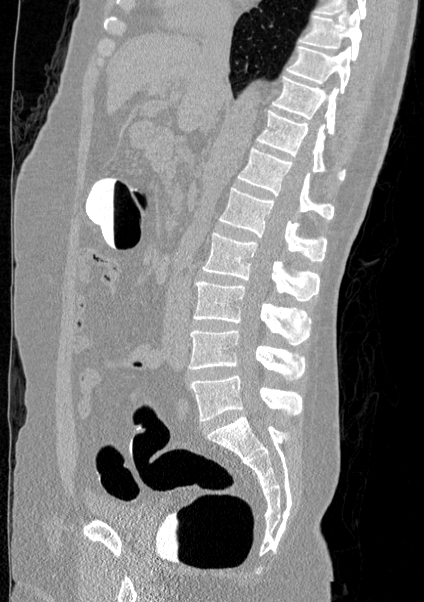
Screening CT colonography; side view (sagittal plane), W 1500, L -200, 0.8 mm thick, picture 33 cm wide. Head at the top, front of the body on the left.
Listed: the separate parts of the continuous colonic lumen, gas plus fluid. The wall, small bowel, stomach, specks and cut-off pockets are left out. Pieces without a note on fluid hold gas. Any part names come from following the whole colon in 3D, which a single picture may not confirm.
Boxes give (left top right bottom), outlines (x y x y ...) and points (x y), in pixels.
Patient prone: fluid settles along the anterior wall.
The plane lies in the midline. Colon lumen: 5 pieces.
Transverse colon at (86 179 140 248): 3.5 cm wide, about 50% fluid, contrast-tagged, about 720 HU, up to 24 mm deep, fluid at (86 179 116 247). Sigmoid colon at outline (105 446 113 447 121 455 123 460 122 466 130 472 138 488 134 498 130 500 120 499 112 495 103 485 101 481 102 475 97 468 97 457 100 450): 2.3 cm wide. Stretch from the rectum to the sigmoid colon at outline (143 406 153 412 169 435 167 442 149 457 149 464 171 450 183 449 223 468 231 477 231 484 209 488 194 482 160 490 144 482 133 456 133 440 146 430 133 418): 2.8 cm wide, gas-filled; some tagged residue lies along the wall. Transverse colon at (135 192 145 207): 0.5 cm wide. Rectum at (156 496 253 568): 5.6 cm wide, 15% of it is fluid, tagged bright, near 680 HU, up to 20 mm deep, fluid at (156 512 181 562).